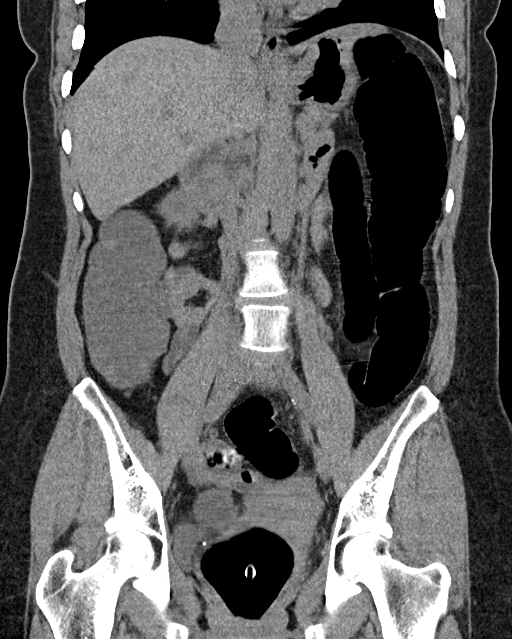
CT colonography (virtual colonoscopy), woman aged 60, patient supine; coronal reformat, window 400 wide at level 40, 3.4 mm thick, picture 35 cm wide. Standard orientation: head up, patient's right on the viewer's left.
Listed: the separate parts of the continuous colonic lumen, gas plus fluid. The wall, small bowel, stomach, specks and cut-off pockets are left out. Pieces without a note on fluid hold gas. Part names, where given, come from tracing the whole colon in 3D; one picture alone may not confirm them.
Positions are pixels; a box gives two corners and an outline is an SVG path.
The open lumen of the colon shows in 7 places.
Ascending colon, on the patient's right, at x1=85 y1=210 x2=169 y2=387: 5.7 cm wide, fluid-filled, almost no gas, not tagged, about 30 HU. Cecum, on the patient's right, at x1=196 y1=487 x2=244 y2=520: 2.1 cm wide, filled with fluid, untagged (30 HU). Rectum, near the midline, at outline M252 532H264L281 541L291 560L288 573L272 600L259 614L251 616L229 607L203 567L207 555L215 549Z: 4.7 cm wide, gas, with bright residue at its wall. Sigmoid colon near the rectum, near the midline, at outline M254 400L265 404L264 412L270 413L269 419L273 424L266 431L271 433L278 429L285 436L289 453L295 459L292 469L281 472L259 465L227 431L225 421L229 414Z: 2.7 cm wide. Sigmoid colon near the descending colon, on the patient's left, at outline M341 157L347 158L355 170L359 206L364 214L366 261L375 293L370 323L360 337L347 332L350 315L343 269L347 264L338 254L334 234L336 204L331 182L334 166Z: 2.1 cm wide. Descending colon near the sigmoid colon, on the patient's left, at outline M415 284L423 292L428 317L420 359L409 380L387 401L365 402L350 378L360 365L364 371L360 387L368 382L373 350L383 337L378 327L382 300L387 294L399 293Z: 3.2 cm wide. Descending colon running into the splenic flexure, on the patient's left, at x1=355 y1=36 x2=445 y2=289: 5.0 cm wide.